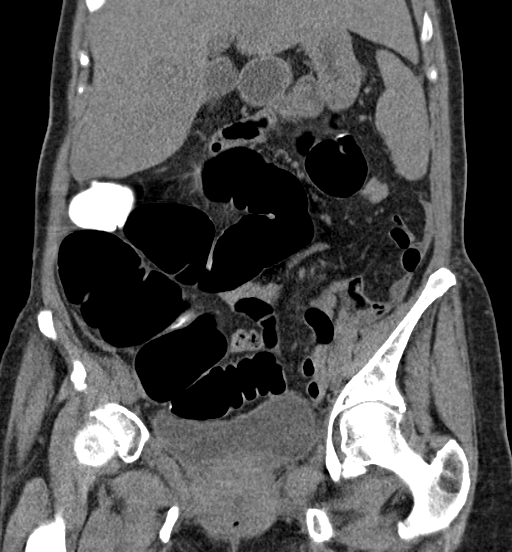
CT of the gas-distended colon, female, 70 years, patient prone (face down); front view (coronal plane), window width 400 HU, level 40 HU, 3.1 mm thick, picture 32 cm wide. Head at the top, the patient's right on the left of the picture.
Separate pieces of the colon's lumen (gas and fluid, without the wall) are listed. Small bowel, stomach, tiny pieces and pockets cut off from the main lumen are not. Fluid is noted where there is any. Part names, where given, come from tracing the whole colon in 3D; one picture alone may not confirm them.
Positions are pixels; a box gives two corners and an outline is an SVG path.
Colon lumen: 7 pieces.
1. Loop of colon, on the patient's right: outline M82 232L109 234L129 247L138 259L135 271L143 272L139 280L142 286L151 273L160 274L173 284L179 295L177 309L165 326L141 341L115 344L104 336L101 327L88 322L83 307L92 299L95 289L88 287L77 301L71 300L59 263L65 239Z; 3.8 cm wide.
2. Loop of colon, on the patient's right: x1=71 y1=186 x2=129 y2=230; 2.6 cm wide; fluid-filled, almost no gas, tagged (1110 HU).
3. Loop of colon, on the patient's right: x1=126 y1=205 x2=213 y2=282; 3.8 cm wide.
4. Loop of colon, on the patient's right: outline M196 323L206 324L222 337L225 345L222 355L166 399H155L146 390L138 372L139 353L151 342Z; 3.4 cm wide.
5. Loop of colon, near the midline: outline M260 353L273 357L271 363L279 370L282 390L276 392L266 387L262 393L254 382V395L247 397L240 385L239 404L228 402L223 413L213 417L198 418L173 410L174 401L201 382L213 369L219 368L226 373L231 366L237 371L243 361L250 362Z; 2.3 cm wide.
6. Loop of colon, across the midline: outline M237 150L250 152L265 165L288 173L297 181L304 193L311 236L306 244L263 265L253 276L216 290L202 286L201 280L205 273L213 271L216 247L228 229L248 215L270 222L277 218L272 210H250L247 201L237 204L232 192L225 198L207 190L204 178L209 165Z; 3.1 cm wide.
7. Loop of colon, on the patient's left: x1=306 y1=142 x2=365 y2=195; 2.4 cm wide.